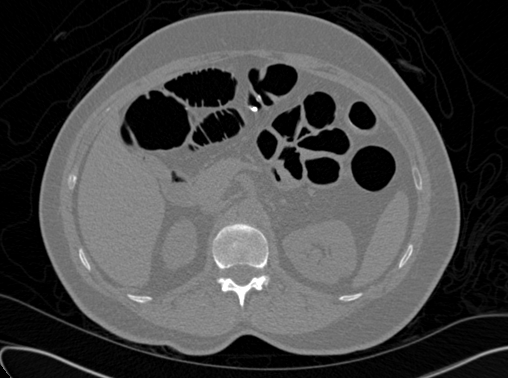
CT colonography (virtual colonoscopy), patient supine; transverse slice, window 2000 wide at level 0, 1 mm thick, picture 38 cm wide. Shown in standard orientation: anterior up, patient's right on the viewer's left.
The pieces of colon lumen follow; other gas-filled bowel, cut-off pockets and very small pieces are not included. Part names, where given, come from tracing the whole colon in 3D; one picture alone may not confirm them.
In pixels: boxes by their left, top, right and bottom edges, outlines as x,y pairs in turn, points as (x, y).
Height: about 10 cm above the iliac crests. Colon lumen: 5 pieces.
1. Ascending colon near the right colic (hepatic) flexure, on the patient's right: (l=121, t=124, r=131, b=143); 0.6 cm wide; filled with gas.
2. Right colic (hepatic) flexure running into the ascending colon, on the patient's right: (l=125, t=91, r=189, b=149); 3.9 cm wide; filled with gas.
3. Transverse colon, near the midline: outline (277,64,293,68,296,73,296,80,290,89,282,94,275,94,264,90,263,93,272,102,266,104,264,103,262,96,254,89,249,78,249,72,252,69,256,70,258,72,257,81,262,81,267,73,268,67); 2.1 cm wide; filled with gas.
4. Transverse colon, on the patient's left: (l=349, t=102, r=374, b=128); 1.6 cm wide; gas-filled, no fluid.
5. Descending colon near the left colic (splenic) flexure, on the patient's left: (l=352, t=146, r=394, b=190); 3.1 cm wide; gas-filled, no fluid.